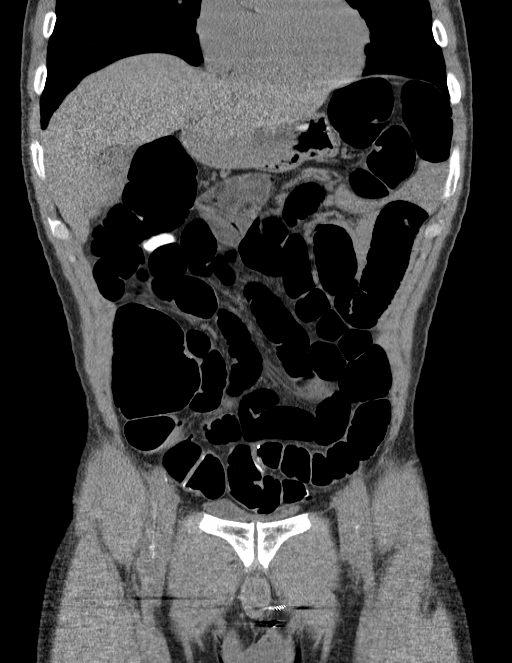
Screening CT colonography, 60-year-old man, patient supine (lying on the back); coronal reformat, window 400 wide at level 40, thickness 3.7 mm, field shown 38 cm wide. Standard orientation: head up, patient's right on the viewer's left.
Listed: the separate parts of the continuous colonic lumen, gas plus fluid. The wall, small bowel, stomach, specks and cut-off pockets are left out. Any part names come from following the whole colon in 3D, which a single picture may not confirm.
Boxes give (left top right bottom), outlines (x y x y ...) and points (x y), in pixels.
16 separate pieces of colon lumen.
1. Ascending colon, on the patient's right: outline (100 227 102 228 107 237 113 242 113 245 108 246 102 251 99 251 95 247 95 244 98 241 95 236 97 230); 0.9 cm wide; no fluid.
2. Right colic (hepatic) flexure running into the ascending colon, on the patient's right: outline (167 137 179 144 195 168 190 174 195 180 192 203 189 207 180 206 186 213 175 218 180 221 177 224 149 232 131 243 118 243 104 224 117 205 125 206 143 226 149 220 123 201 126 186 132 184 129 174 135 155 144 145); 4.4 cm wide; gas-filled, no fluid.
3. Cecum, on the patient's right: (113 305 198 417); 5.4 cm wide; gas-filled, no fluid.
4. Sigmoid colon, on the patient's right: (125 417 173 448); 2.1 cm wide; gas-filled, no fluid.
5. Sigmoid colon, on the patient's right: outline (183 442 187 442 189 445 195 446 199 451 196 458 188 467 181 479 180 477 177 477 170 472 167 465 166 455 170 450); 1.8 cm wide; filled with gas.
6. Sigmoid colon, on the patient's right: outline (207 455 209 460 217 460 223 475 223 491 215 497 206 495 200 487 193 487 190 484 192 478); 2.0 cm wide; gas only.
7. Sigmoid colon, near the midline: outline (243 447 248 451 255 471 260 475 252 478 252 486 258 487 261 492 264 492 265 477 271 478 273 487 278 482 277 505 270 511 259 511 263 505 248 506 233 494 235 488 231 487 230 484 229 469 235 470 237 464 230 462 229 459 232 453); 1.6 cm wide; gas only.
8. Sigmoid colon, near the midline: outline (267 443 277 443 281 446 279 450 278 460 275 466 266 463 263 459 262 454 258 452 259 449 257 447 259 446 262 448); 1.3 cm wide; no fluid.
9. Sigmoid colon, on the patient's left: (282 447 308 481); 1.6 cm wide; no fluid.
10. Sigmoid colon, on the patient's left: (284 482 304 500); 1.3 cm wide; no fluid.
11. Sigmoid colon, on the patient's left: outline (378 401 387 402 388 421 385 423 383 436 372 452 358 458 349 471 332 476 330 481 323 484 313 482 315 455 321 455 326 460 330 449 340 442 346 445 360 406); 2.3 cm wide; gas-filled, no fluid.
12. Transverse colon, on the patient's left: (329 80 391 129); 2.8 cm wide; no fluid.
13. Transverse colon, on the patient's left: outline (376 126 380 127 379 131 370 142 364 145 354 145 342 137 342 134 358 128); 1.3 cm wide; gas only.
14. Transverse colon, on the patient's left: (353 173 386 196); 1.5 cm wide; gas-filled, no fluid.
15. Transverse colon, on the patient's left: outline (396 127 402 129 411 145 413 163 409 173 391 186 373 172 368 164 368 158 373 152 380 153 385 148 382 143 377 143 377 141 386 131); 2.5 cm wide; filled with gas.
16. Descending colon running into the left colic (splenic) flexure, on the patient's left: (404 82 450 161); 3.1 cm wide; filled with gas.